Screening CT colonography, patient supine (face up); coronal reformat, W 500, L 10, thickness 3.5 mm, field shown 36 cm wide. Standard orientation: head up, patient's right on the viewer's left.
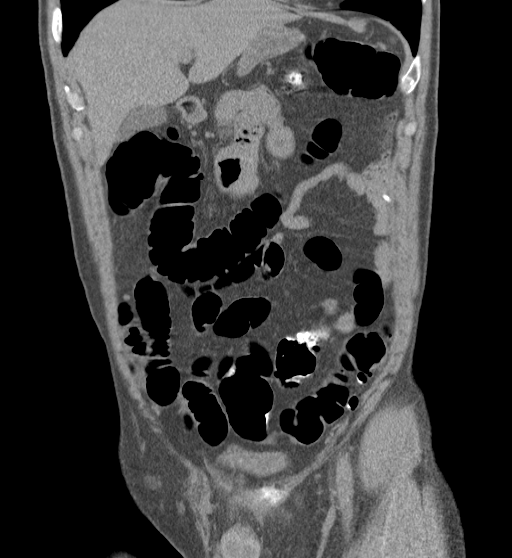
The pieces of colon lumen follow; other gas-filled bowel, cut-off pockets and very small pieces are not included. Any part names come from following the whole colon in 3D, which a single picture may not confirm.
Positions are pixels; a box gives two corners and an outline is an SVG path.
The open lumen of the colon shows in 13 places.
| Part | Side | Place | Width | Content |
| --- | --- | --- | --- | --- |
| hepatic flexure | on the patient's right | outline M146 132L170 145L189 149L187 161L197 158L198 166L176 180H172L174 172L165 176L160 169L149 195L140 196L139 203L133 206L112 190L107 166L110 161L115 163L118 160L115 153L123 143L134 147L136 143L132 139Z | 3.0 cm | filled with gas |
| ascending colon near the hepatic flexure | on the patient's right | x1=111 y1=198 x2=124 y2=212 | 0.5 cm | filled with gas |
| transverse colon near the hepatic flexure | on the patient's right | outline M177 207L192 210L185 220L191 222V236L178 249L180 254L196 253L198 241L208 239L217 230L224 233L225 229L235 240L231 223L247 210L265 232L250 250L242 251L231 267L205 278L172 279L153 261L154 246L150 240L155 215Z | 2.6 cm | no fluid |
| hepatic flexure | on the patient's right | outline M199 175H201V178L198 179L197 198L185 199L184 201H182L181 199L179 201H163L162 196L166 188L180 181L194 180Z | 1.4 cm | filled with gas |
| sigmoid colon | near the midline | x1=220 y1=352 x2=271 y2=439 | 3.1 cm | gas-filled; some tagged residue lies along the wall |
| transverse colon | near the midline | outline M267 195L273 197L279 206L277 218L271 224V226H268L265 221L260 217V215L253 209L252 206L257 199L263 198Z | 1.5 cm | filled with gas |
| sigmoid colon | on the patient's left | outline M284 339L287 342L293 343L280 354L279 360L281 361L285 357L286 353L292 351L296 345H298L313 356L314 365L312 370L305 374L297 373L284 378L276 375L279 371L277 367L278 347Z | 1.7 cm | gas only |
| sigmoid colon | on the patient's left | outline M331 386H339L344 389L345 400L343 403L335 396L332 399L342 411L331 420H327L322 412L317 413L321 427L320 433L314 440L303 442L294 433L283 428L282 417L285 412H292L289 425L291 428H297L301 421L299 404L308 399H318L320 393Z | 1.5 cm | filled with gas |
| sigmoid colon | on the patient's left | x1=288 y1=333 x2=324 y2=345 | 0.9 cm | fluid-filled, almost no gas, tagged bright, near 430 HU |
| transverse colon | on the patient's left | x1=310 y1=145 x2=324 y2=156 | 0.6 cm | no fluid |
| transverse colon | on the patient's left | x1=314 y1=121 x2=339 y2=149 | 1.6 cm | filled with gas |
| left colic (splenic) flexure running into the transverse colon | on the patient's left | x1=315 y1=40 x2=398 y2=97 | 3.1 cm | filled with gas |
| sigmoid colon | on the patient's left | outline M370 334H374L380 339L383 346V351L380 357L372 361L367 367V370H365L360 367L357 356L349 350L348 345L354 337L360 335L362 339L368 340L371 338Z | 1.6 cm | filled with gas |